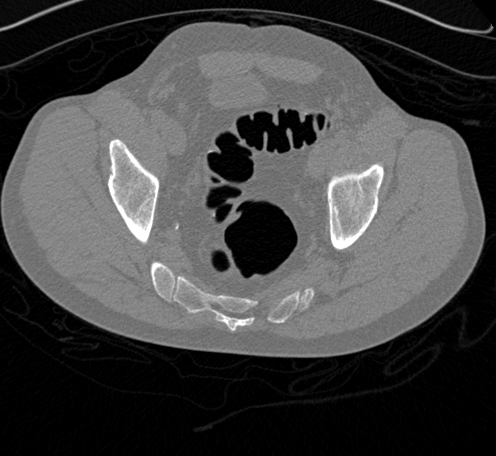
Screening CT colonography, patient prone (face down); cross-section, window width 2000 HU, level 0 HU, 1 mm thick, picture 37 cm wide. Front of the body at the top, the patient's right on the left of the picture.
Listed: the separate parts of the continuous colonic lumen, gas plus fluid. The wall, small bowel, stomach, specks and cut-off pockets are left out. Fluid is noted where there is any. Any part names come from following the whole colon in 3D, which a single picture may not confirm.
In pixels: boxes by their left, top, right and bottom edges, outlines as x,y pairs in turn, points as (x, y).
Level: about 10 cm below the iliac crests. Colon lumen: 5 pieces.
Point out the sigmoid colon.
Near the midline, (l=208, t=133, r=252, b=181), 2.4 cm wide; on the patient's left, outline (280,110,284,113,288,110,296,111,301,123,306,120,307,115,311,115,315,139,309,144,303,139,302,144,295,147,293,132,288,126,285,129,285,135,289,148,279,152,276,148,272,151,267,149,268,132,266,130,262,132,260,149,249,145,240,135,237,126,240,118,248,116,252,121,254,114,265,112,271,115,271,122,277,126), 1.6 cm wide.
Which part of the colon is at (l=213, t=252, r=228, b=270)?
Rectum, 1.0 cm wide.
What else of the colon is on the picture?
Rectosigmoid region, near the midline, outline (224,186,236,189,240,192,235,196,228,196,223,198,225,200,221,203,222,206,231,205,223,219,217,220,216,212,219,208,217,206,209,206,207,204,208,197,213,189), 1.1 cm wide.
Rectum near the sigmoid colon, near the midline, (l=225, t=202, r=296, b=277), 4.6 cm wide.